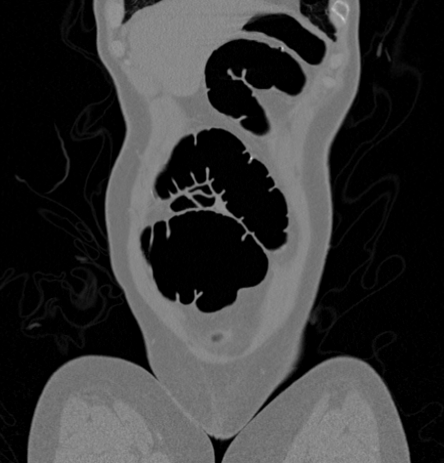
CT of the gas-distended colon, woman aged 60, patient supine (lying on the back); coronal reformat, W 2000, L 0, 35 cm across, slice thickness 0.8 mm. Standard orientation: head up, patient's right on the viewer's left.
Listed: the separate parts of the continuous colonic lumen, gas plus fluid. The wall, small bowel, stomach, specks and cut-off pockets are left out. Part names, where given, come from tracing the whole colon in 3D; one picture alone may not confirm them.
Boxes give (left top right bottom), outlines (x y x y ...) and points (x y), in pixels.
Colon lumen: 3 pieces.
| Part | Side | Place | Width | Content |
| --- | --- | --- | --- | --- |
| cecum | near the midline | (141 211 267 311) | 5.9 cm | gas only |
| transverse colon | across the midline | outline (212 128 236 137 244 146 241 153 249 156 246 162 250 164 254 159 265 167 265 176 273 181 267 191 277 188 282 195 287 223 282 229 285 240 279 246 267 248 244 223 244 216 237 217 227 208 228 201 222 198 226 191 214 190 215 179 209 179 208 166 204 168 203 181 198 182 191 170 193 183 180 189 171 177 176 192 168 190 169 196 165 198 158 194 157 178 179 142 192 135 196 145 197 135) | 3.4 cm | gas only |
| transverse colon | near the midline | outline (240 39 279 48 296 62 304 77 300 90 291 94 274 84 267 88 253 86 245 78 246 68 240 76 231 68 226 70 232 80 240 80 251 91 261 108 267 124 261 133 242 125 247 115 234 117 221 112 208 96 205 70 210 56 224 44) | 3.0 cm | filled with gas |